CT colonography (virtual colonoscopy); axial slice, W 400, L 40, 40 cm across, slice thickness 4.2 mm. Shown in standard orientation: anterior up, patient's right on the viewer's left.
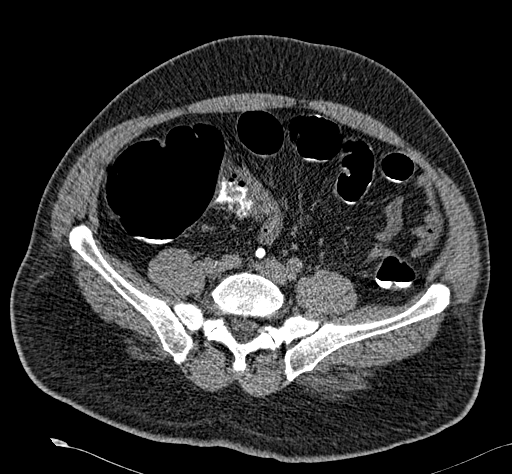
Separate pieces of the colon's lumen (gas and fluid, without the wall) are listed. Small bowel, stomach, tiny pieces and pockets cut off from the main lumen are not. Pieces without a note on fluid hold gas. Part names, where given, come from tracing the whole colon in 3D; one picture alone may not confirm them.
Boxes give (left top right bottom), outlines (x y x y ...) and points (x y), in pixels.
Patient supine (lying on the back): fluid settles along the back wall.
The slice lies about 3 cm below the top of the iliac crests. Colon lumen: 6 pieces.
| Part | Side | Place | Width | Content |
| --- | --- | --- | --- | --- |
| ascending colon near the cecum | on the patient's right | (107 125 222 243) | 6.6 cm | a little fluid, tagged bright, near 590 HU, up to 7 mm deep, fluid at (136 235 170 243) |
| sigmoid colon | near the midline | (239 112 281 152) | 2.9 cm | gas |
| sigmoid colon | on the patient's left | (299 117 337 158) | 2.5 cm | gas |
| sigmoid colon | on the patient's left | (339 144 372 199) | 1.7 cm | gas-filled; some tagged residue lies along the wall |
| sigmoid-descending junction | on the patient's left | (377 258 412 287) | 1.7 cm | about 25% fluid, tagged bright, near 840 HU, up to 8 mm deep, fluid at (377 278 409 287) |
| sigmoid colon | on the patient's left | (384 154 412 179) | 1.9 cm | gas-filled; some tagged residue lies along the wall |